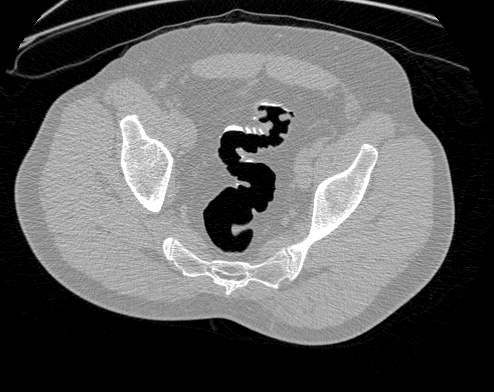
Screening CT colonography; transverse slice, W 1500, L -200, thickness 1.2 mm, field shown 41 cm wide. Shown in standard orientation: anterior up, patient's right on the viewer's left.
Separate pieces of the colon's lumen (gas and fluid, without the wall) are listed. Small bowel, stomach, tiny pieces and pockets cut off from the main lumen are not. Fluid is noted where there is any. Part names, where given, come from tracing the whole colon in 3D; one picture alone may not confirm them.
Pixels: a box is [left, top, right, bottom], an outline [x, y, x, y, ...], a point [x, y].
Position: prone, as the fluid layers on the anterior side.
The slice lies about 10 cm below the top of the iliac crests. The open lumen of the colon shows in one place.
Stretch from the rectum to the sigmoid colon, near the midline, at outline [262, 102, 277, 103, 285, 111, 277, 115, 279, 121, 289, 121, 286, 131, 278, 133, 282, 140, 266, 147, 257, 146, 255, 152, 242, 146, 234, 151, 240, 157, 239, 163, 261, 163, 271, 170, 272, 198, 261, 211, 251, 207, 252, 217, 245, 223, 230, 225, 233, 237, 251, 230, 245, 248, 224, 250, 210, 237, 204, 210, 228, 187, 249, 188, 251, 184, 229, 171, 229, 165, 219, 155, 221, 139, 225, 128, 231, 125, 260, 129, 269, 136, 274, 124, 270, 119, 259, 120, 268, 114, 265, 108, 259, 109]: 2.8 cm wide, fluid fills about 5%, tagged bright, near 840 HU, fluid at [260, 102, 280, 107] and [224, 125, 264, 136].
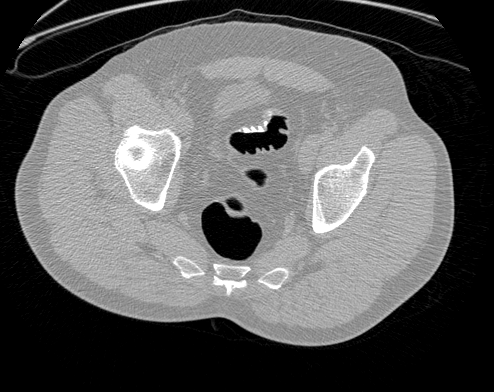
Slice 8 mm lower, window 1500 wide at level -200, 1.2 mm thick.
The open lumen of the colon shows in 4 places.
Rectum at [202, 203, 261, 259]: 3.3 cm wide. Upper rectum or lowest sigmoid colon, near the midline, at [227, 200, 240, 209]: 0.5 cm wide. Sigmoid colon, near the midline, at outline [274, 116, 283, 117, 282, 120, 286, 127, 279, 127, 277, 129, 280, 134, 286, 136, 286, 140, 281, 146, 275, 148, 270, 143, 267, 145, 268, 149, 263, 146, 260, 148, 256, 146, 253, 153, 247, 150, 243, 153, 231, 144, 231, 137, 236, 130, 261, 126, 266, 132, 268, 130, 268, 124]: 2.0 cm wide, 10% of it is fluid, tagged (800 HU), up to 8 mm deep, fluid at [237, 126, 264, 134]. Upper rectum or lowest sigmoid colon, near the midline, at [248, 170, 264, 184]: 0.8 cm wide.
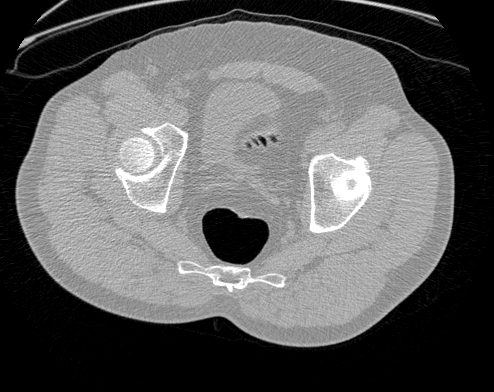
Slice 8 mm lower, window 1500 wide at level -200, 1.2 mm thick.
One piece of colon lumen.
Rectum, near the midline, at [203, 209, 268, 263]: 3.7 cm wide.